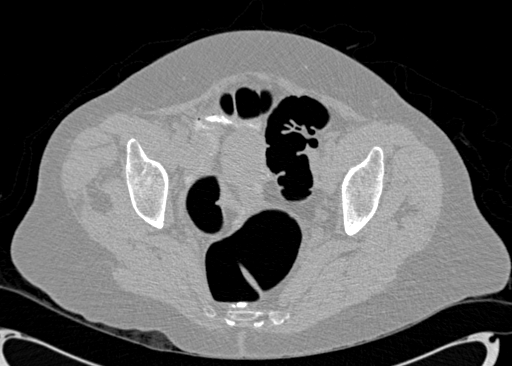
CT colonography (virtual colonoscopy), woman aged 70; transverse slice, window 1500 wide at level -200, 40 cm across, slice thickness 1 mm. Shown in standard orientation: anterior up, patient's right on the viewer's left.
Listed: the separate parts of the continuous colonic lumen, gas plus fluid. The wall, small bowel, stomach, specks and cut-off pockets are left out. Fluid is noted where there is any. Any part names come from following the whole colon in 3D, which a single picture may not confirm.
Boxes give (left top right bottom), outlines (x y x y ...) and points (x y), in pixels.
Patient supine: fluid settles along the back wall.
The slice lies about 11 cm below the top of the iliac crests. 5 separate pieces of colon lumen.
1. Colonic loop, on the patient's right: (187 177 221 232); 2.2 cm wide.
2. Colonic loop, near the midline: (206 210 300 306); 4.8 cm wide; a little fluid, tagged bright, near 270 HU, up to 5 mm deep, fluid at (217 301 250 306).
3. Colonic loop, on the patient's right: (220 94 232 113); 0.9 cm wide.
4. Colonic loop, near the midline: (236 88 270 117); 1.9 cm wide.
5. Colonic loop, near the midline: outline (290 96 313 99 324 107 328 115 322 127 309 126 314 131 312 134 303 123 298 124 292 118 288 119 292 126 286 122 282 124 288 129 282 129 281 134 295 132 317 142 315 147 306 142 303 149 295 152 296 156 306 156 312 180 307 189 310 193 299 199 287 199 283 195 285 188 279 184 278 178 286 172 283 169 276 173 272 171 266 156 270 147 265 136 268 119 281 101); 2.2 cm wide.